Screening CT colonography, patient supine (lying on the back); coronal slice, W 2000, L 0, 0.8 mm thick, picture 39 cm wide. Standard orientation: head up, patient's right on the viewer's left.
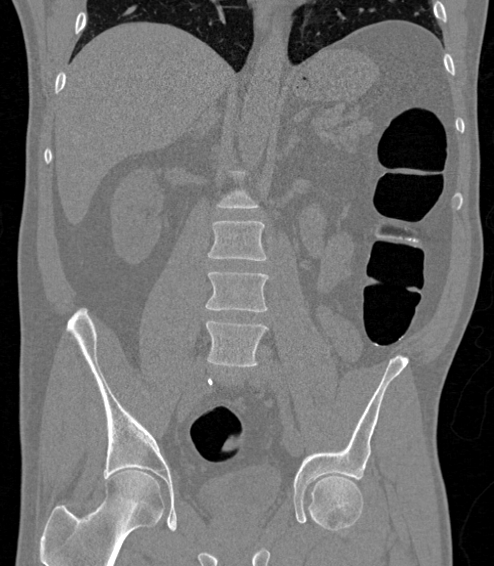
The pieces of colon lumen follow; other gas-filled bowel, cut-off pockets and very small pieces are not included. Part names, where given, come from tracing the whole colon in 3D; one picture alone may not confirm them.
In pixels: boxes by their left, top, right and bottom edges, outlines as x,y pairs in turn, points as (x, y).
5 separate pieces of colon lumen.
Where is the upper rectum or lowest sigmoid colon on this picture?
Outline (221,406,229,410,238,420,240,430,237,433,229,434,220,447,221,452,229,454,234,451,234,453,223,460,211,461,203,457,196,447,191,436,191,428,200,417), 2.7 cm wide, gas-filled, no fluid.
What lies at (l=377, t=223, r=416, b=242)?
Descending colon, 1.2 cm wide, part gas, part fluid.
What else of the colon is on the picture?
Descending colon near the sigmoid colon, on the patient's left, (l=364, t=242, r=423, b=344), 3.9 cm wide, gas only.
Descending colon, on the patient's left, (l=374, t=173, r=442, b=220), 3.5 cm wide, no fluid.
Descending colon near the left colic (splenic) flexure, on the patient's left, (l=378, t=108, r=446, b=170), 4.6 cm wide, gas only.